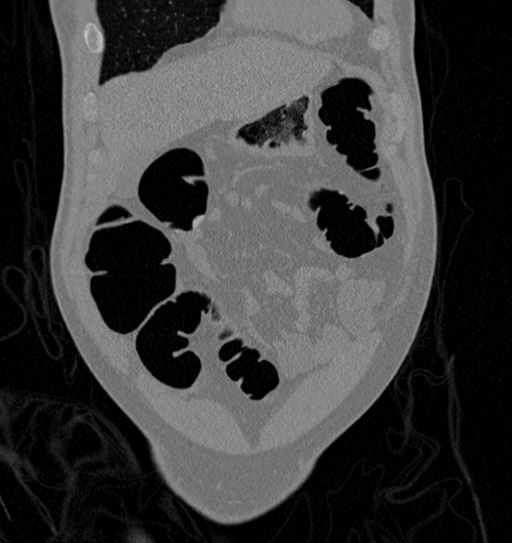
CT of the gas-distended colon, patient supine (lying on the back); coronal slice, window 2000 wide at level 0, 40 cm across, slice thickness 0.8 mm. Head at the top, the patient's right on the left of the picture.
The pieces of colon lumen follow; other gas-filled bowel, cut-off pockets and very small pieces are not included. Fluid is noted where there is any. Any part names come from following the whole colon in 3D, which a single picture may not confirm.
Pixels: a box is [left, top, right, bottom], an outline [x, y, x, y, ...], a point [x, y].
8 separate pieces of colon lumen.
Cecum, on the patient's right, at [85, 221, 175, 333]: 4.7 cm wide. Cecum, on the patient's right, at outline [113, 207, 120, 207, 127, 211, 129, 214, 126, 217, 122, 215, 117, 218, 98, 223, 98, 219, 100, 216, 108, 209]: 0.9 cm wide. Sigmoid colon, on the patient's right, at outline [187, 292, 197, 293, 209, 301, 205, 306, 207, 310, 200, 310, 199, 322, 192, 332, 176, 331, 178, 336, 187, 339, 187, 344, 173, 350, 171, 356, 177, 358, 191, 351, 200, 365, 190, 385, 177, 387, 152, 374, 139, 355, 136, 340, 158, 308, 168, 301, 176, 303, 177, 297]: 3.0 cm wide. Transverse colon, on the patient's right, at [139, 149, 207, 230]: 3.6 cm wide, gas, with bright residue at its wall. Sigmoid colon, near the midline, at outline [233, 340, 240, 341, 242, 348, 255, 349, 258, 353, 256, 361, 259, 363, 266, 361, 276, 371, 278, 378, 276, 385, 260, 399, 251, 399, 253, 394, 243, 390, 241, 385, 244, 378, 242, 376, 234, 380, 227, 373, 227, 366, 237, 360, 243, 351, 236, 352, 225, 361, 219, 356, 222, 346]: 2.5 cm wide. Transverse colon, on the patient's left, at outline [321, 191, 336, 192, 344, 196, 347, 200, 345, 203, 351, 204, 348, 206, 349, 210, 352, 211, 356, 206, 362, 208, 365, 212, 363, 220, 371, 229, 376, 243, 380, 233, 377, 218, 391, 217, 393, 226, 390, 236, 383, 236, 379, 246, 375, 245, 359, 255, 348, 257, 339, 254, 327, 239, 328, 228, 318, 225, 321, 206, 318, 205, 315, 209, 311, 206, 312, 198]: 3.1 cm wide. Transverse colon, on the patient's left, at [319, 79, 377, 169]: 3.0 cm wide. Transverse colon, on the patient's left, at [361, 168, 378, 178]: 0.7 cm wide.